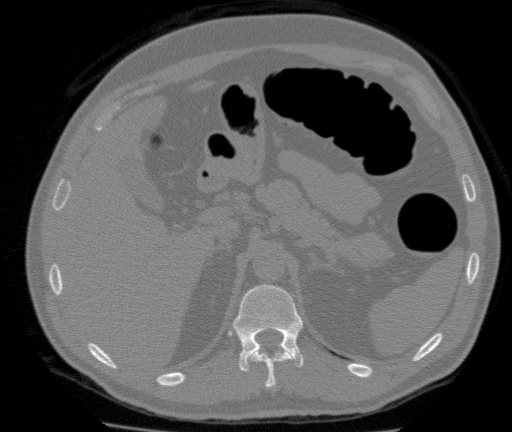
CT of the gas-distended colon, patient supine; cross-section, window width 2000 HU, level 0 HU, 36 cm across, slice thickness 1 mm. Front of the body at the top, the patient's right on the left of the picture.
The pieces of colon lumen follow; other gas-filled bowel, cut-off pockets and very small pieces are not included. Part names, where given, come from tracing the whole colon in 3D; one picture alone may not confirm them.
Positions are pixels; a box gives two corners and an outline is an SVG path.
Height: about 15 cm above the iliac crests. 2 separate pieces of colon lumen.
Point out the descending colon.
On the patient's left, x1=398 y1=194 x2=456 y2=251, 3.9 cm wide, filled with gas.
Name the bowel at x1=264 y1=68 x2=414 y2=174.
Transverse colon, 4.3 cm wide, filled with gas.
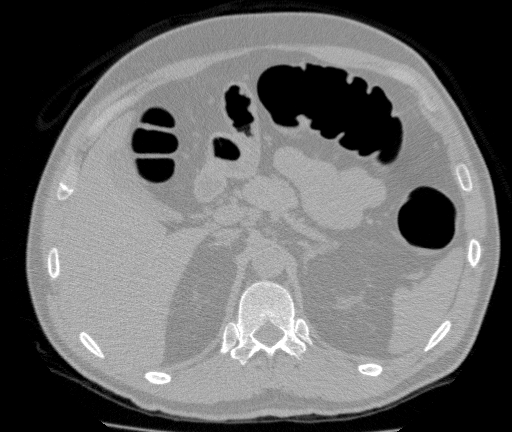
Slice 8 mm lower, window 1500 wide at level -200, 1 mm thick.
5 separate pieces of colon lumen.
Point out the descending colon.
On the patient's left, x1=398 y1=187 x2=454 y2=247, 3.8 cm wide, gas-filled, no fluid.
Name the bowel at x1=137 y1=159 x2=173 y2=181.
Right colic (hepatic) flexure, 1.6 cm wide, gas only.
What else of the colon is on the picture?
Right colic (hepatic) flexure, on the patient's right, x1=132 y1=129 x2=177 y2=152, 1.5 cm wide, gas only.
Right colic (hepatic) flexure, on the patient's right, x1=142 y1=108 x2=173 y2=126, 1.1 cm wide, no fluid.
Transverse colon, on the patient's left, outline M307 64L342 70L349 85L354 78H360L368 95L374 87L382 91L391 106L389 115L400 123V142L393 158L381 160L379 149L362 155L358 149L343 146L340 140L344 131L325 137L320 129L311 126L312 119L304 113L294 117L295 125H283L273 119L258 94L260 77L271 67L283 65L304 71Z, 3.7 cm wide, no fluid.
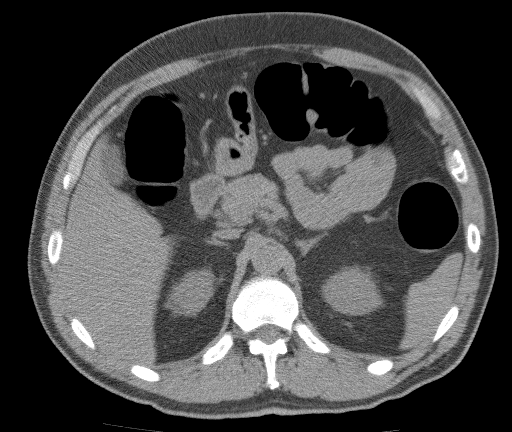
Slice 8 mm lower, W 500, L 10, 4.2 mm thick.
The open lumen of the colon shows in 5 places.
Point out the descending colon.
On the patient's left, x1=400 y1=184 x2=456 y2=247, 3.9 cm wide, gas only.
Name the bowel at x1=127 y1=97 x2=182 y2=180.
Right colic (hepatic) flexure, 3.9 cm wide, filled with gas.
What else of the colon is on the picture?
Right colic (hepatic) flexure, on the patient's right, x1=141 y1=188 x2=173 y2=201, 0.9 cm wide, gas only.
Transverse colon, near the midline, x1=256 y1=64 x2=307 y2=139, 3.0 cm wide, gas-filled, no fluid.
Transverse colon, on the patient's left, outline M306 64L319 65L323 71L332 68L346 71L350 76L349 89L356 83L361 84L366 100L378 104L382 122L380 133L373 139L359 142L351 137L357 123L341 134H335L329 125L318 126L322 114L310 104L311 85Z, 2.9 cm wide, no fluid.